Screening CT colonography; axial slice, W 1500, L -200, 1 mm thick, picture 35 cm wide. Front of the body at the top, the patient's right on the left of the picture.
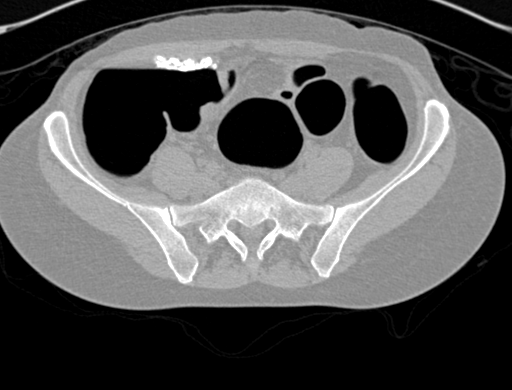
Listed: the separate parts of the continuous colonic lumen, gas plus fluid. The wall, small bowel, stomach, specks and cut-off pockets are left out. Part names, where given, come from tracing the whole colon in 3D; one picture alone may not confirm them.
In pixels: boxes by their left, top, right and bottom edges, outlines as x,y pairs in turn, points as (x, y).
Position: prone (lying on the front), as the fluid layers on the anterior side.
Level: about 4 cm below the iliac crests. 4 separate pieces of colon lumen.
1. Ascending colon near the cecum, on the patient's right: outline (158,56,194,62,209,58,218,66,234,62,240,68,233,73,230,86,229,82,219,86,220,99,198,107,199,120,194,128,176,129,163,110,165,133,147,162,137,172,114,173,102,167,88,148,83,125,87,93,106,66); 5.4 cm wide; 15% of it is fluid, tagged (460 HU), fluid at outline (158,56,194,62,209,58,218,66,227,62,234,62,240,68,237,73,229,72,228,82,223,86,219,84,216,72,208,68,192,71,105,68,118,61).
2. Sigmoid colon, near the midline: (l=218, t=98, r=302, b=167); 4.6 cm wide; gas-filled, no fluid.
3. Sigmoid colon, on the patient's left: (l=296, t=80, r=344, b=134); 3.2 cm wide; gas-filled, no fluid.
4. Sigmoid-descending junction, on the patient's left: (l=354, t=79, r=406, b=162); 3.5 cm wide; filled with gas.